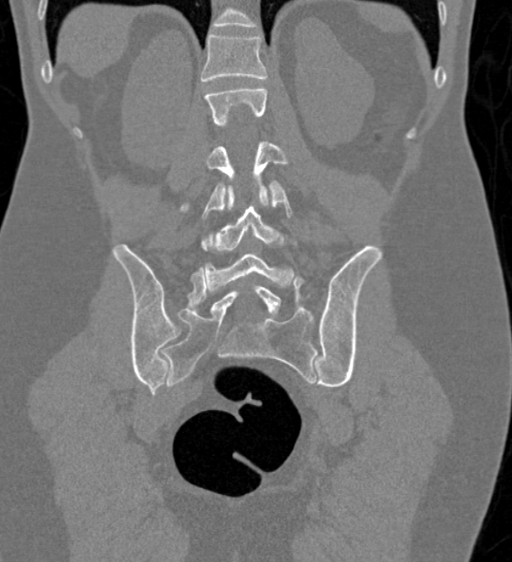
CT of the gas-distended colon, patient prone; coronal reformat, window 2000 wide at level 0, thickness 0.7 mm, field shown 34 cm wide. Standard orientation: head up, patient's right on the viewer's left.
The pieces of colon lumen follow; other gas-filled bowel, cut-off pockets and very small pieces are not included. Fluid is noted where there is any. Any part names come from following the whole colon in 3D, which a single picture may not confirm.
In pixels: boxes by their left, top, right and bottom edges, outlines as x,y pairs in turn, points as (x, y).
The open lumen of the colon shows in one place.
1. Rectum near the sigmoid colon, near the midline: outline (234,367,255,370,278,384,300,418,292,449,276,469,263,470,233,451,232,458,260,479,255,488,240,495,219,493,188,481,178,469,173,452,176,433,201,412,226,412,242,423,242,406,263,404,252,398,250,391,236,400,219,391,215,385,217,376); 3.9 cm wide.